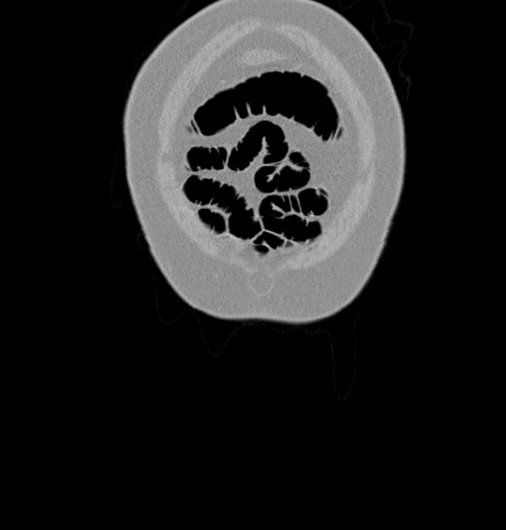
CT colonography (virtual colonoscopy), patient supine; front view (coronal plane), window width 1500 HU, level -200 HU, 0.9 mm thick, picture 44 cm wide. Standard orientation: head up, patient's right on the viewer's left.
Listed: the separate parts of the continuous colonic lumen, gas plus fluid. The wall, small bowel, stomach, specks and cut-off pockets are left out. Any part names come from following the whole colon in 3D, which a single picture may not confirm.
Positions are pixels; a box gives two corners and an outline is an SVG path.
The open lumen of the colon shows in one place.
1. Transverse colon, across the midline: outline M273 72L305 75L326 89L336 113V127L327 139L316 133L313 124L308 127L294 115L267 113L264 103L261 113L254 114L247 101V115L241 117L234 105L232 122L214 133L202 132L195 119L201 106L250 78Z; 3.7 cm wide; no fluid.